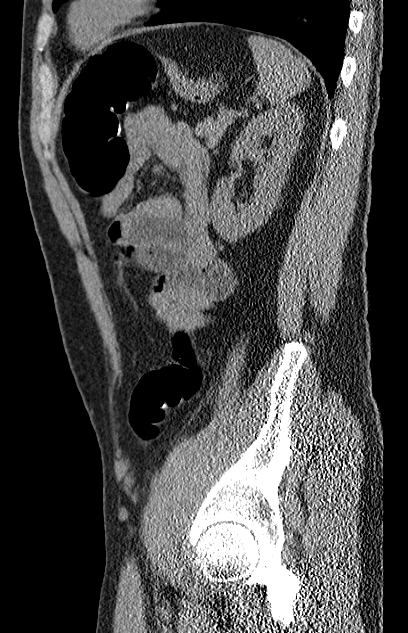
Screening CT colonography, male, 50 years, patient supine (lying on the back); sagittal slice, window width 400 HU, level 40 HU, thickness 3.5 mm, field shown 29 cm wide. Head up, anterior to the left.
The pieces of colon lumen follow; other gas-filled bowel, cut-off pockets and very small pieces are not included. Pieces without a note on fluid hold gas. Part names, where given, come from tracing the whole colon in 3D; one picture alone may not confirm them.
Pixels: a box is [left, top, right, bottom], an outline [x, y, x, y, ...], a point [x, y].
The plane lies 7 cm left of the midline. 2 separate pieces of colon lumen.
1. Left colic (splenic) flexure running into the transverse colon: outline [122, 43, 145, 51, 155, 73, 144, 76, 147, 90, 127, 98, 122, 111, 116, 111, 113, 105, 107, 108, 116, 118, 116, 131, 105, 142, 117, 138, 124, 142, 127, 161, 123, 171, 108, 190, 85, 188, 75, 177, 64, 146, 66, 101, 84, 69]; 3.5 cm wide.
2. Sigmoid colon near the descending colon: outline [182, 342, 192, 362, 190, 364, 197, 372, 196, 386, 189, 395, 181, 394, 173, 404, 163, 397, 161, 404, 155, 406, 163, 413, 161, 418, 149, 420, 147, 424, 154, 428, 149, 434, 142, 434, 131, 421, 134, 392, 140, 381, 150, 372, 160, 371, 172, 365, 184, 371, 193, 368, 178, 354]; 2.2 cm wide.